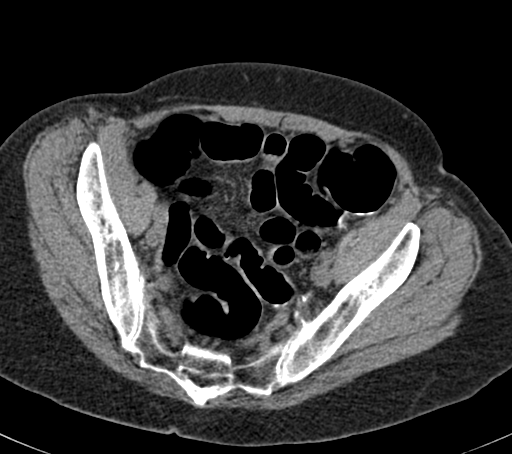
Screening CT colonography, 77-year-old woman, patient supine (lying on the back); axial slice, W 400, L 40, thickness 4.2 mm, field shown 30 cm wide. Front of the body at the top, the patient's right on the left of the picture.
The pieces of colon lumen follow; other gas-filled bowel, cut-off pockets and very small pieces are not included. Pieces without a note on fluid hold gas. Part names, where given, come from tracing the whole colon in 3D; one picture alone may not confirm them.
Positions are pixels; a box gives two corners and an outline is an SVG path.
Height: about 7 cm below the top of the iliac crests. The open lumen of the colon shows in 4 places.
1. Cecum, on the patient's right: outline M176 117H186L196 122L195 142L180 145L185 152L186 160L182 171L168 180L157 181L142 169L138 156L140 150L161 133L163 125Z; 2.4 cm wide.
2. Sigmoid colon near the rectum, near the midline: outline M193 249L204 254L205 261L212 257L218 259L253 294L259 304V312L250 327L230 333L196 325L193 311L200 299L206 298L217 304L223 319L230 315L232 308L229 299L221 296L216 289L195 284L182 273L180 263Z; 1.6 cm wide.
3. Sigmoid colon, near the midline: outline M240 242L246 243L255 252L256 257L261 259L257 267L260 271L269 268L281 277L289 289L287 298L281 301H274L266 298L261 293L241 264L243 254L237 246Z; 1.5 cm wide.
4. Sigmoid colon, on the patient's left: x1=322 y1=148 x2=393 y2=210; 2.8 cm wide.